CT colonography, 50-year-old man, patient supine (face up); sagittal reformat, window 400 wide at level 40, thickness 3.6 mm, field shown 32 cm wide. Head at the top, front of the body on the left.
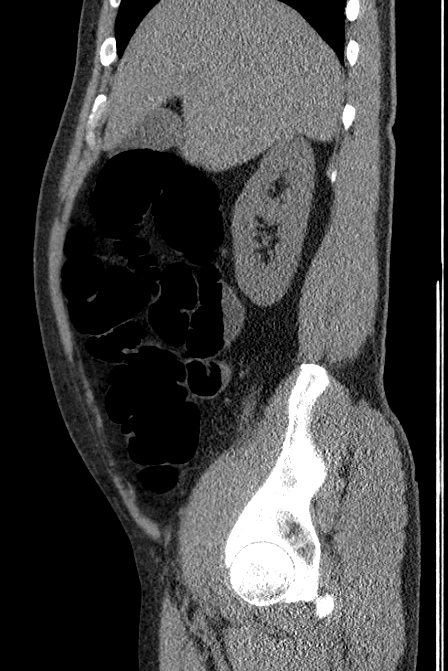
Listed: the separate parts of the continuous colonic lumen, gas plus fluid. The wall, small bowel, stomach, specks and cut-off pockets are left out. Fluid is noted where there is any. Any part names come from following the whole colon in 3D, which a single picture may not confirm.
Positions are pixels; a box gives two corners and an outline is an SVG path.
The plane lies 8 cm right of the midline. 6 separate pieces of colon lumen.
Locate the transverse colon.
Outline M83 257L96 260L100 275L92 293L77 301L87 305L96 301L104 284L112 280L108 278L110 270L123 268L139 279L148 295L144 302H138L139 309L133 315L98 332L76 327L71 312L73 300L65 290L64 269L70 260Z, 2.8 cm wide; x1=68 y1=234 x2=88 y2=254, 1.3 cm wide; x1=122 y1=241 x2=145 y2=254, 0.9 cm wide.
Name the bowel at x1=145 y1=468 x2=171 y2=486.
Cecum, 1.3 cm wide.
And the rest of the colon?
Hepatic flexure running into the ascending colon, x1=92 y1=151 x2=220 y2=252, 3.8 cm wide.
Ascending colon near the cecum, x1=107 y1=350 x2=197 y2=463, 3.7 cm wide.